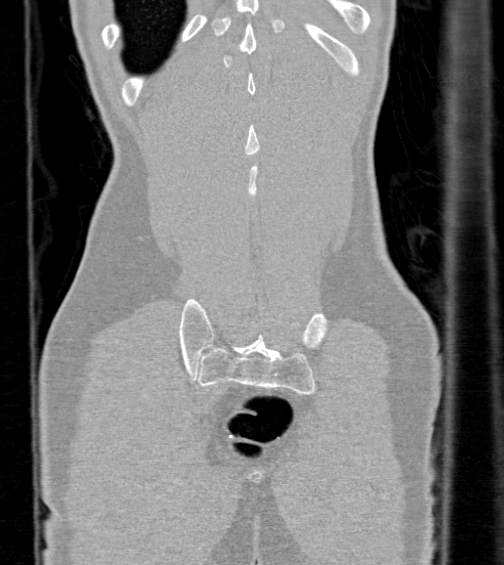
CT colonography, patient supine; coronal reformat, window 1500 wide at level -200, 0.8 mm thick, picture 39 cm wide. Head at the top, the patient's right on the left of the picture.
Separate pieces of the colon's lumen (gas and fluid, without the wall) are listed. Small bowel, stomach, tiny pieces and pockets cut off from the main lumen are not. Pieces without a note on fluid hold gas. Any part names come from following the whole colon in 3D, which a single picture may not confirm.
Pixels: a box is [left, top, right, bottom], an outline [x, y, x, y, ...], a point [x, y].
The open lumen of the colon shows in 2 places.
1. Rectum, near the midline: [229, 398, 291, 441]; 2.5 cm wide.
2. Rectum, near the midline: [235, 443, 259, 454]; 0.8 cm wide.